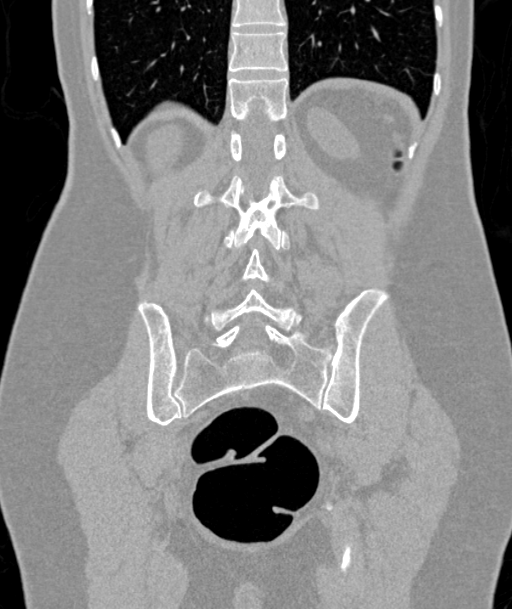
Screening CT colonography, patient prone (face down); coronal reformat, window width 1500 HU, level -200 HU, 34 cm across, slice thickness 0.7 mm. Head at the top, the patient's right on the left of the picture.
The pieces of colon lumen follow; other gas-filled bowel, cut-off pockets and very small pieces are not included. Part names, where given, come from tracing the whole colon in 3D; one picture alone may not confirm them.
Positions are pixels; a box gives two corners and an outline is an SVG path.
Colon lumen: 2 pieces.
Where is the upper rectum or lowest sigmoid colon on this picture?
Near the midline, outline M244 407L258 408L269 413L276 423V431L244 456L236 458L237 451L229 448L220 457L197 462L192 455V446L197 436L223 413Z, 2.9 cm wide, filled with gas; rectum near the sigmoid colon, across the midline, x1=193 y1=436 x2=318 y2=541, 4.8 cm wide, filled with gas.